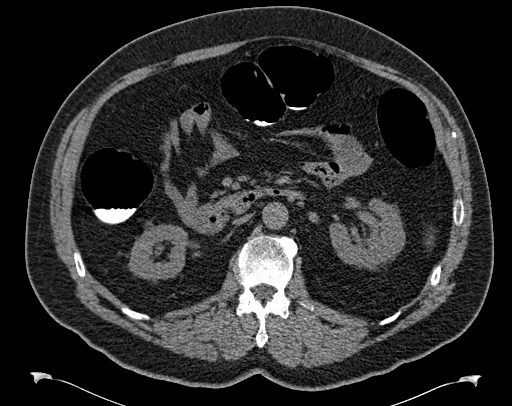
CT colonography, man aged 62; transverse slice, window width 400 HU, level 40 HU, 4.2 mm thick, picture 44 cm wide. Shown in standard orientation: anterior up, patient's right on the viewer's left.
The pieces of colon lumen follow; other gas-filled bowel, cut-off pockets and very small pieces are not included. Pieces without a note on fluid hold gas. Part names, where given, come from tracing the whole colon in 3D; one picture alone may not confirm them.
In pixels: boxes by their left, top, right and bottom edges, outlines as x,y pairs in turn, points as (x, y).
The fluid lies against the back wall of the bowel, so the patient is supine (lying on the back).
Height: about 9 cm above the top of the iliac crests. The open lumen of the colon shows in 4 places.
1. Ascending colon, on the patient's right: (l=82, t=153, r=151, b=222); 4.5 cm wide; 15% of it is fluid, tagged bright, near 440 HU, up to 15 mm deep, fluid at (l=96, t=206, r=135, b=222).
2. Transverse colon, near the midline: outline (240,64,251,66,250,70,257,83,260,79,258,69,268,87,283,104,283,110,270,124,255,124,253,121,259,119,259,115,245,117,226,97,222,86,223,78,230,69,233,70); 2.9 cm wide; fluid fills about 5%, tagged (440 HU), up to 6 mm deep, fluid at (l=253, t=119, r=271, b=125).
3. Transverse colon, on the patient's left: (l=259, t=47, r=332, b=106); 4.0 cm wide; gas-filled; some tagged residue lies along the wall.
4. Descending colon, on the patient's left: (l=378, t=90, r=433, b=163); 3.8 cm wide.